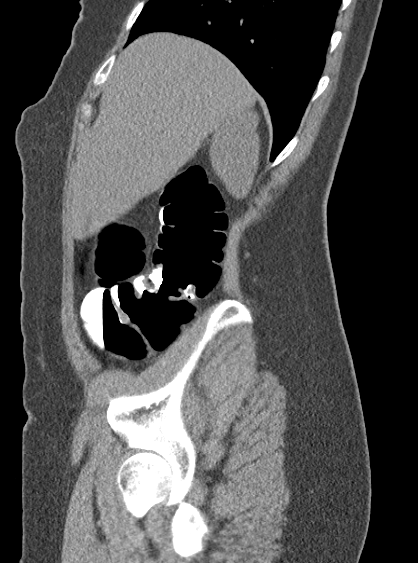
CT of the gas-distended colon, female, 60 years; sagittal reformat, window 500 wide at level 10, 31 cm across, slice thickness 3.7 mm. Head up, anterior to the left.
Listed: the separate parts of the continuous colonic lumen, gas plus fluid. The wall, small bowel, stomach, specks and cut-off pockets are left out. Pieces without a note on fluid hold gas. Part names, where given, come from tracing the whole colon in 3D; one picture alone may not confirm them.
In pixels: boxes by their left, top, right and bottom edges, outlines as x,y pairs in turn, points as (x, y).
Position: prone (face down), as the fluid layers on the anterior side.
The plane lies 8 cm right of the midline. 3 separate pieces of colon lumen.
| Part | Place | Width | Content |
| --- | --- | --- | --- |
| cecum | outline (106,290,119,323,138,335,144,351,141,356,129,357,112,350,108,345,102,346,87,329,87,324,81,315,83,300,88,294,99,294) | 2.3 cm | 40% of it is fluid, contrast-tagged, about 740 HU, up to 19 mm deep, fluid at (l=81, t=293, r=106, b=346) |
| transverse colon | (l=96, t=229, r=143, b=279) | 2.9 cm | gas |
| stretch from the ascending colon to the cecum | outline (192,167,203,171,203,186,211,184,223,204,211,210,226,217,224,228,210,230,224,235,221,258,209,260,219,272,201,296,189,282,165,297,184,301,193,311,156,348,116,302,112,288,129,284,139,301,144,294,138,288,159,292,150,275,165,265,155,261,156,251,165,249,159,245,163,228,176,227,164,220,164,209,173,203,161,198) | 3.5 cm | a little fluid, tagged bright, near 1800 HU, up to 10 mm deep, fluid at (l=150, t=269, r=163, b=288) and (l=112, t=286, r=119, b=304) |